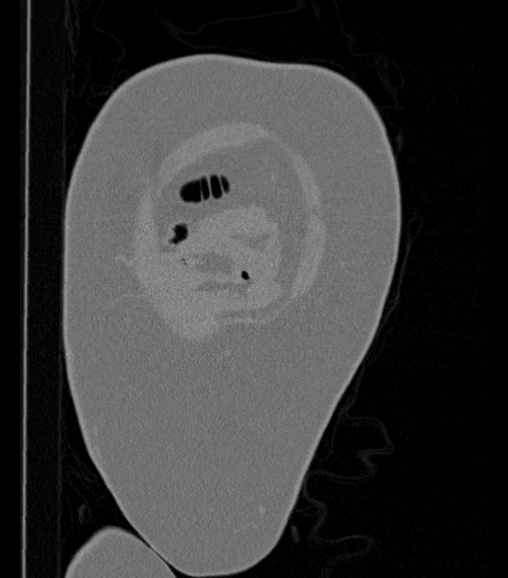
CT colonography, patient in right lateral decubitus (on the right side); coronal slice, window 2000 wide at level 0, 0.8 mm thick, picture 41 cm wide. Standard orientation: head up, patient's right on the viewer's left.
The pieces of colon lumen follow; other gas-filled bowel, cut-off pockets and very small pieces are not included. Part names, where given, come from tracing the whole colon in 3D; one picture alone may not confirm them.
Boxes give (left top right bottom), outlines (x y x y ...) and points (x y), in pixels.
The open lumen of the colon shows in 2 places.
Transverse colon, on the patient's right, at (181 179 208 201): 1.4 cm wide, gas-filled, no fluid. Transverse colon, on the patient's right, at (211 176 221 197): 0.8 cm wide, gas only.